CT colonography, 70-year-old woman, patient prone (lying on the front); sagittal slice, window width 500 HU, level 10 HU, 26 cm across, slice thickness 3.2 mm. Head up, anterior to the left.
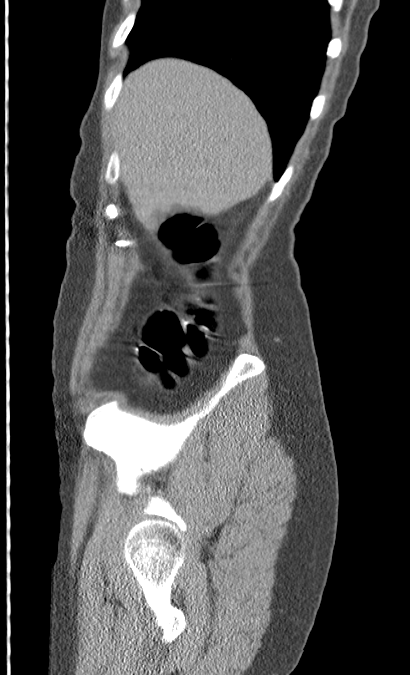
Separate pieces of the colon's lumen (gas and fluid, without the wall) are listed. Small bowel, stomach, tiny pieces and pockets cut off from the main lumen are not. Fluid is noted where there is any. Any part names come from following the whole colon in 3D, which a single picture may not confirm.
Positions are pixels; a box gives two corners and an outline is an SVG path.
The plane lies 10 cm right of the midline. The open lumen of the colon shows in 4 places.
| Part | Place | Width |
| --- | --- | --- |
| loop of colon | x1=141 y1=347 x2=159 y2=369 | 0.9 cm |
| loop of colon | outline M160 315L172 316L181 330L182 341L178 344L183 367L181 371L171 368L163 352L146 341L148 326Z | 2.1 cm |
| loop of colon | x1=162 y1=217 x2=216 y2=261 | 1.8 cm |
| loop of colon | x1=190 y1=330 x2=201 y2=353 | 0.6 cm |